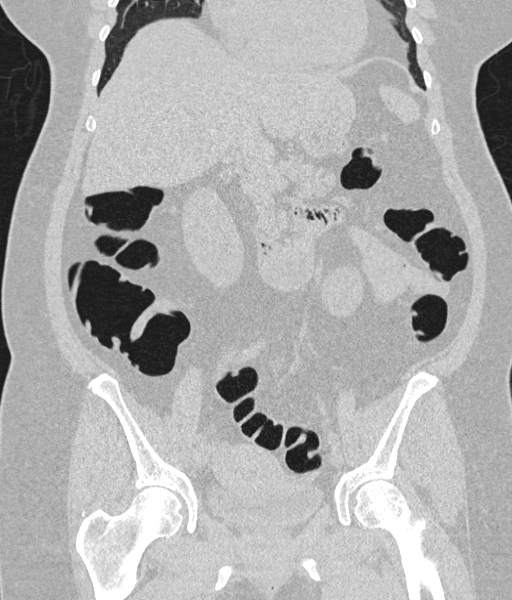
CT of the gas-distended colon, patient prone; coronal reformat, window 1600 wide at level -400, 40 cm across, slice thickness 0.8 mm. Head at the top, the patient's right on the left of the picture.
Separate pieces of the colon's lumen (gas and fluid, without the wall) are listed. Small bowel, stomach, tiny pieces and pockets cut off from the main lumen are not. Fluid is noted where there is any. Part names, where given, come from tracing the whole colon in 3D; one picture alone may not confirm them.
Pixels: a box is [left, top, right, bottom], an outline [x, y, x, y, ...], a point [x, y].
The open lumen of the colon shows in 14 places.
| Part | Side | Place | Width |
| --- | --- | --- | --- |
| upper cecum or lowest ascending colon | on the patient's right | [69, 263, 78, 286] | 0.5 cm |
| ascending colon near the cecum | on the patient's right | outline [88, 261, 114, 269, 119, 273, 119, 283, 127, 281, 141, 287, 141, 292, 147, 289, 152, 293, 154, 298, 130, 327, 131, 343, 143, 334, 155, 315, 174, 316, 172, 313, 179, 311, 185, 316, 189, 331, 177, 344, 168, 372, 142, 372, 135, 362, 132, 364, 129, 353, 121, 351, 121, 340, 116, 335, 110, 337, 112, 345, 108, 347, 91, 333, 88, 318, 82, 322, 76, 299, 82, 269] | 4.0 cm |
| right colic (hepatic) flexure | on the patient's right | [86, 186, 162, 229] | 2.8 cm |
| transverse colon | on the patient's right | outline [101, 237, 109, 237, 121, 241, 124, 240, 125, 242, 113, 254, 109, 255, 103, 251, 100, 251, 96, 244, 96, 241] | 1.2 cm |
| transverse colon | on the patient's right | [116, 240, 156, 268] | 1.9 cm |
| sigmoid colon | near the midline | outline [246, 368, 252, 369, 256, 374, 256, 382, 254, 387, 236, 399, 231, 401, 226, 400, 218, 391, 217, 385, 229, 373, 231, 377, 237, 377, 240, 374, 240, 371] | 1.8 cm |
| sigmoid colon | near the midline | outline [247, 398, 253, 400, 252, 409, 237, 421, 234, 415, 234, 410, 236, 406] | 1.0 cm |
| sigmoid colon | near the midline | outline [256, 414, 263, 415, 267, 422, 270, 420, 274, 427, 280, 425, 282, 428, 278, 445, 274, 448, 271, 448, 270, 450, 255, 440, 263, 429, 263, 424, 260, 425, 250, 436, 245, 434, 242, 430, 241, 426] | 1.6 cm |
| sigmoid colon | on the patient's left | [285, 428, 301, 445] | 0.9 cm |
| sigmoid colon | on the patient's left | outline [308, 431, 315, 434, 318, 443, 315, 448, 313, 447, 311, 450, 310, 447, 307, 449, 306, 457, 310, 460, 317, 456, 320, 462, 318, 466, 311, 469, 299, 472, 295, 471, 288, 466, 286, 462, 286, 455, 290, 449, 306, 441] | 1.6 cm |
| left colic (splenic) flexure | on the patient's left | outline [357, 148, 361, 148, 359, 156, 361, 158, 369, 158, 371, 166, 380, 172, 378, 177, 370, 186, 348, 188, 343, 185, 341, 174, 343, 168, 352, 160, 353, 152] | 2.3 cm |
| transverse colon | on the patient's left | outline [388, 210, 427, 210, 433, 217, 430, 221, 424, 224, 421, 230, 417, 231, 408, 241, 406, 241, 386, 224, 384, 216] | 2.0 cm |
| descending colon | on the patient's left | [412, 295, 446, 340] | 2.3 cm |
| transverse colon | on the patient's left | outline [435, 228, 448, 231, 451, 238, 459, 238, 464, 244, 464, 249, 459, 250, 457, 254, 460, 256, 466, 253, 467, 255, 465, 266, 453, 273, 449, 280, 444, 279, 442, 272, 430, 267, 430, 263, 422, 257, 422, 253, 418, 250, 416, 244, 423, 234] | 2.6 cm |